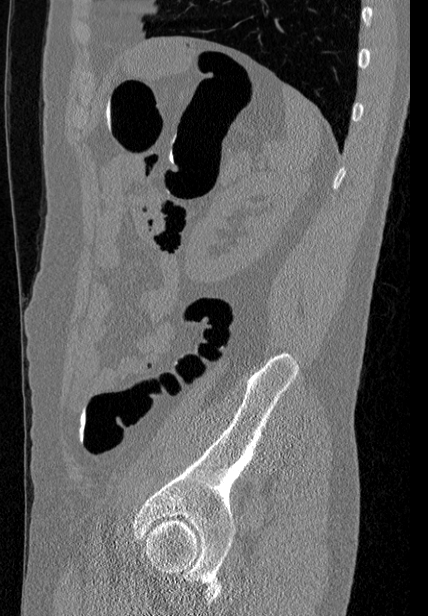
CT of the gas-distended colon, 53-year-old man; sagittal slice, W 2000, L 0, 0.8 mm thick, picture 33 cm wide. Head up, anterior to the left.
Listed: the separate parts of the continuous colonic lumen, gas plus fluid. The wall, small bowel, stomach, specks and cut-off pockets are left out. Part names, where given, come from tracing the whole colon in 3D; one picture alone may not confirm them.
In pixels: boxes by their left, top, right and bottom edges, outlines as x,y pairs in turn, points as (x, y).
The fluid lies against the anterior wall of the bowel, so the patient is prone.
The plane lies 7 cm left of the midline. 5 separate pieces of colon lumen.
1. Loop of colon: outline (164,373,173,375,180,389,170,394,160,382,159,391,147,395,151,399,150,407,134,423,126,425,116,415,115,423,122,428,122,438,117,444,95,453,81,442,79,429,82,410,94,396,130,390,146,380,148,383,152,379,159,381); 2.9 cm wide; 5% of it is fluid, tagged bright, near 1180 HU, up to 6 mm deep, fluid at (l=79, t=409, r=86, b=443).
2. Loop of colon: (l=106, t=80, r=162, b=151); 3.8 cm wide; 5% of it is fluid, contrast-tagged, about 800 HU, up to 5 mm deep, fluid at (l=106, t=104, r=111, b=129).
3. Loop of colon: outline (204,52,222,53,242,67,250,83,250,95,227,124,212,187,200,196,182,198,171,193,165,175,167,171,179,170,173,145,181,118,199,83,214,76,212,71,203,72,199,67,199,56); 3.6 cm wide; gas, with bright residue at its wall.
4. Loop of colon: outline (189,354,197,356,204,365,204,369,200,374,194,376,191,382,187,382,186,380,185,382,184,378,178,372,176,366,179,364,178,361,179,362,185,358,186,355); 1.6 cm wide; filled with gas.
5. Loop of colon: outline (202,298,222,300,228,304,232,316,226,328,229,336,226,343,216,348,221,354,213,360,209,360,198,351,200,344,208,343,208,340,204,337,204,331,212,328,212,325,208,322,209,317,205,315,199,321,185,318,188,306); 1.8 cm wide; gas-filled, no fluid.